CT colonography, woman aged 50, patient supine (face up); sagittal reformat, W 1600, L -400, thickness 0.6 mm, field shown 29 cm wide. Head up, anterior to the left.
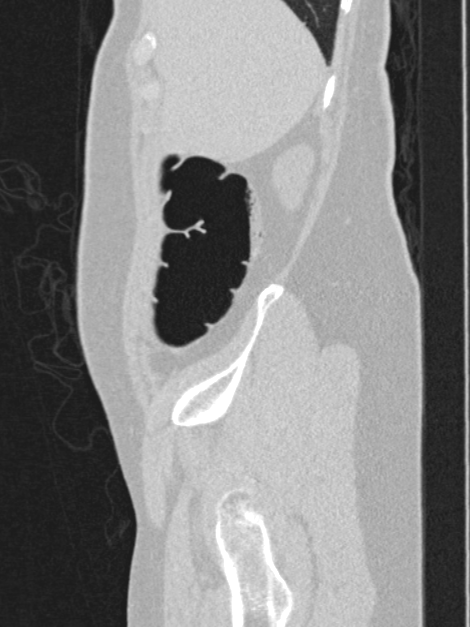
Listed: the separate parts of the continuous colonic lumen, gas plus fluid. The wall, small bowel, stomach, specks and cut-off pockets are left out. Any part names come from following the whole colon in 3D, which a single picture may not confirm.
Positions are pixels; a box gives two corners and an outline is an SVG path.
The plane lies 10 cm right of the midline. One piece of colon lumen.
1. Colon: x1=155 y1=156 x2=259 y2=344; 4.2 cm wide; almost all gas.